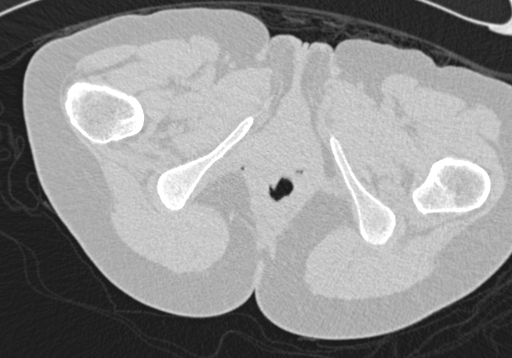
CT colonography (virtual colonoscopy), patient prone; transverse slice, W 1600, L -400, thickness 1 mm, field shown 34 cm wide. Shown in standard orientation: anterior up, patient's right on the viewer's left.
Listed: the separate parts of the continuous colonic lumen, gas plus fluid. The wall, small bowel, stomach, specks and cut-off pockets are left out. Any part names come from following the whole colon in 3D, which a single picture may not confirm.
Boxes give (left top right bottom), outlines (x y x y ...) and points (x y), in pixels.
Level: about 20 cm below the iliac crests. Colon lumen: one piece.
1. Rectum: (270 179 291 199); 0.9 cm wide; filled with gas.